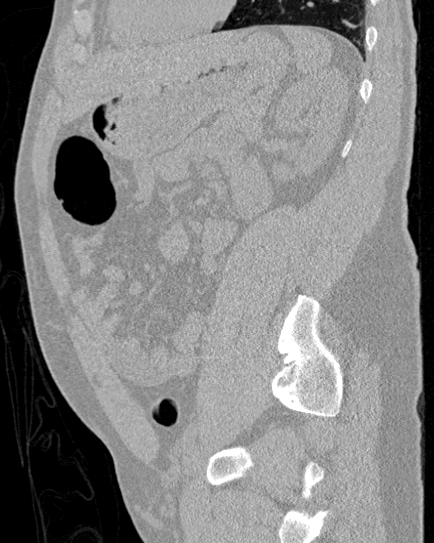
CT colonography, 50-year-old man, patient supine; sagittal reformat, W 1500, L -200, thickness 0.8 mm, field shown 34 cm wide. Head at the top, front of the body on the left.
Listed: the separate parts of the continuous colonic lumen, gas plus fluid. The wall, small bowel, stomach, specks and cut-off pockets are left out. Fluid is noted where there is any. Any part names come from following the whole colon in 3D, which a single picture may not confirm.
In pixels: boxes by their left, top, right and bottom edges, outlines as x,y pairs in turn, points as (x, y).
The plane lies 6 cm left of the midline. The open lumen of the colon shows in 2 places.
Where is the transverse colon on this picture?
(l=54, t=136, r=115, b=224), 4.2 cm wide.
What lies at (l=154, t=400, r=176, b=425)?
Sigmoid colon, 1.4 cm wide.